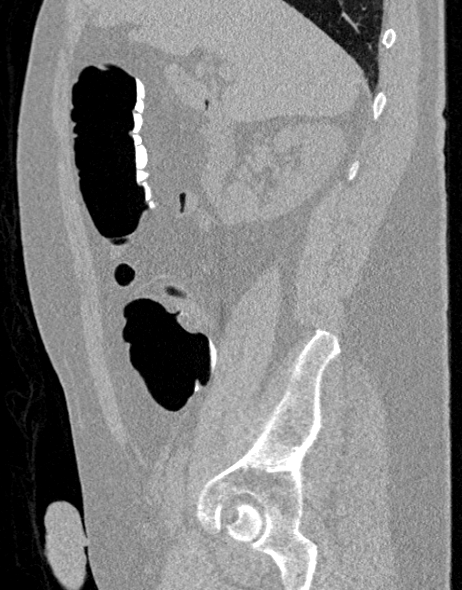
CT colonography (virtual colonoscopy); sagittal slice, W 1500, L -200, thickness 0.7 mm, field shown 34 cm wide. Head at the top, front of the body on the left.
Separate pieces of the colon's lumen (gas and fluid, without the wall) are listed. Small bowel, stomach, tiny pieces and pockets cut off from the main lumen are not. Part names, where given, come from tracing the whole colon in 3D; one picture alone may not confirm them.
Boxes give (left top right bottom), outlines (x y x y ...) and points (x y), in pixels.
Patient supine (face up): fluid settles along the posterior wall.
The plane lies 6 cm right of the midline. Colon lumen: 2 pieces.
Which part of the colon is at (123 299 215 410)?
Cecum near the ascending colon, 4.8 cm wide, fluid fills about 5%, contrast-tagged, about 510 HU, up to 6 mm deep, fluid at (208 339 215 380).
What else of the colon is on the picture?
Transverse colon running into the hepatic flexure, (71 66 150 237), 5.0 cm wide, fluid fills about 10%, tagged bright, near 1340 HU, fluid at outline (134 78 140 80 144 90 142 110 140 113 141 123 137 135 140 138 140 145 144 148 146 153 146 162 141 169 146 174 142 180 146 182 149 189 150 196 148 200 144 200 144 189 142 186 137 185 136 182 134 141 128 134 134 126 132 114 136 101 136 82).